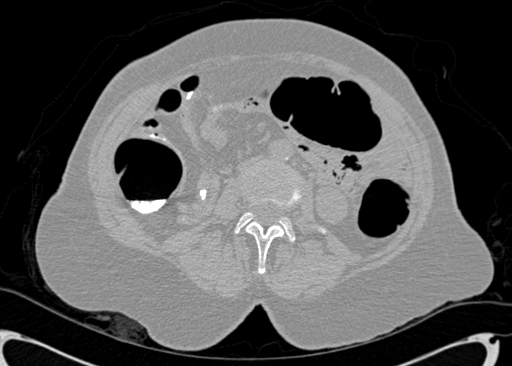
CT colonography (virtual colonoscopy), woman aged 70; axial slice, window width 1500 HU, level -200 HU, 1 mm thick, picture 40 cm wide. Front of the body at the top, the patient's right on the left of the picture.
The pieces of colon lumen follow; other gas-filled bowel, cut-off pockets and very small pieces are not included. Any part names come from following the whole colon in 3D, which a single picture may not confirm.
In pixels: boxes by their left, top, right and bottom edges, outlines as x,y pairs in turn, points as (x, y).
The fluid lies against the back wall of the bowel, so the patient is supine (face up).
Level: about 3 cm above the iliac crests. Colon lumen: 3 pieces.
Colonic loop, on the patient's right, at (l=115, t=139, r=181, b=213): 4.2 cm wide, fluid fills about 10%, contrast-tagged, about 1600 HU, up to 12 mm deep, fluid at (l=130, t=198, r=165, b=213). Colonic loop, on the patient's left, at (l=270, t=77, r=380, b=150): 4.2 cm wide, gas-filled, no fluid. Colonic loop, on the patient's left, at (l=358, t=179, r=408, b=236): 3.4 cm wide, no fluid.